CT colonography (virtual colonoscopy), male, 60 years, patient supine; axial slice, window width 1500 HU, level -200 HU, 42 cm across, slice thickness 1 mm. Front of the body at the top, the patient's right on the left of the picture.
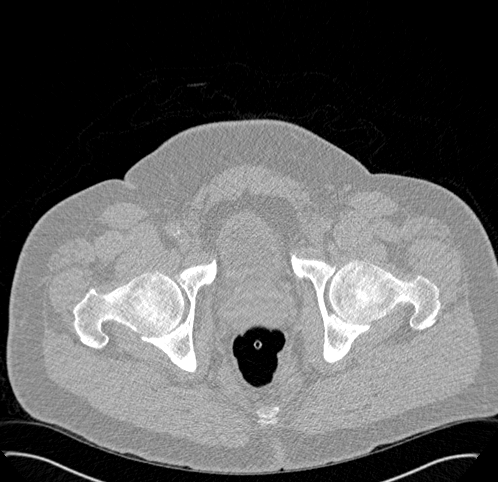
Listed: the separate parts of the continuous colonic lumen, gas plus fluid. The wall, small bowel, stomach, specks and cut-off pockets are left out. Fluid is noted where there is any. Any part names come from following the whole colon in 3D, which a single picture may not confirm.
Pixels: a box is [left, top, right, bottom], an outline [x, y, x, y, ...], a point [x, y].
The slice lies about 16 cm below the top of the iliac crests. Colon lumen: one piece.
1. Rectum, near the midline: [233, 328, 284, 386]; 3.3 cm wide.